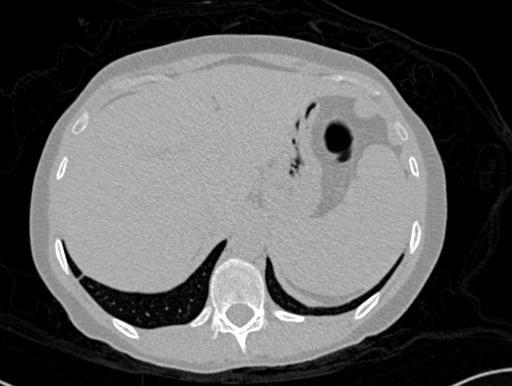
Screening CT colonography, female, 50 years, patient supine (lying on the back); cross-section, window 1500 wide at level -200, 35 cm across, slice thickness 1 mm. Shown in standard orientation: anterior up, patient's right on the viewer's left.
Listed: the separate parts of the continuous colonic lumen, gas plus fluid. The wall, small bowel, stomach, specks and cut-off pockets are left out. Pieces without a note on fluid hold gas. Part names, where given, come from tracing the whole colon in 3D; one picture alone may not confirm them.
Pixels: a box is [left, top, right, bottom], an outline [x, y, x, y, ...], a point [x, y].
Level: about 14 cm above the top of the iliac crests. Colon lumen: one piece.
| Part | Side | Place | Width |
| --- | --- | --- | --- |
| left colic (splenic) flexure | on the patient's left | [326, 124, 350, 160] | 1.6 cm |
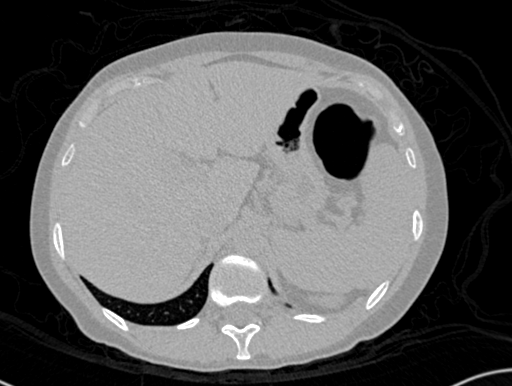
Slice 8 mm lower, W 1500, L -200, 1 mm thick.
Colon lumen: one piece.
| Part | Side | Place | Width |
| --- | --- | --- | --- |
| left colic (splenic) flexure | on the patient's left | [313, 104, 372, 178] | 3.7 cm |
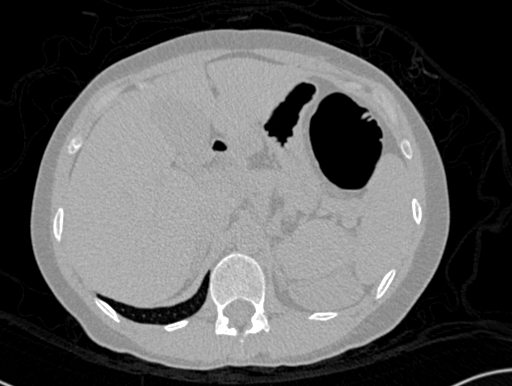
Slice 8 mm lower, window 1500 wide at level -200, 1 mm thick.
Colon lumen: one piece.
| Part | Side | Place | Width |
| --- | --- | --- | --- |
| left colic (splenic) flexure | on the patient's left | [310, 93, 381, 188] | 4.3 cm |